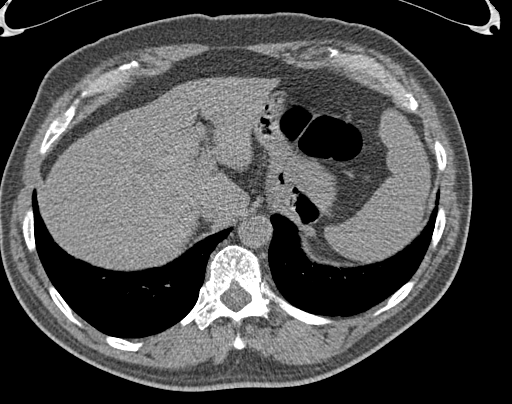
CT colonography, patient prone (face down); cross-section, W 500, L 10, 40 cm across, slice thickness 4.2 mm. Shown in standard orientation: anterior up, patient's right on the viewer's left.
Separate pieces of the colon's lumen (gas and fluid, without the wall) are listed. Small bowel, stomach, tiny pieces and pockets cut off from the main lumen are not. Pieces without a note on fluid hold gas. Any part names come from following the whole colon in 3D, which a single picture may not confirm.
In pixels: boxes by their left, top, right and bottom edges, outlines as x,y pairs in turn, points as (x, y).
The slice lies about 16 cm above the iliac crests. 2 separate pieces of colon lumen.
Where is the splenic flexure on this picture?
Splenic flexure running into the transverse colon, on the patient's left, outline (294,111,303,112,307,114,309,118,298,133,294,137,292,137,284,131,282,123,285,117,293,113), 1.5 cm wide; on the patient's left, (l=299, t=117, r=360, b=159), 2.9 cm wide.